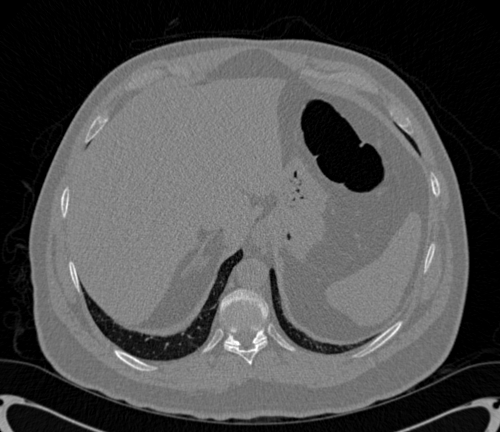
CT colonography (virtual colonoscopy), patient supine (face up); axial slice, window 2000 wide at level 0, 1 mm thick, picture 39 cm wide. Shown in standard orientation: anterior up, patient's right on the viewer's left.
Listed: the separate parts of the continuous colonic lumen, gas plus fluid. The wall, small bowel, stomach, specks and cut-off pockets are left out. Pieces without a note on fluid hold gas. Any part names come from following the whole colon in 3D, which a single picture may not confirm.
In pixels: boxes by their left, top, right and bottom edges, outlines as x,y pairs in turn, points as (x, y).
The slice lies about 17 cm above the iliac crests. The open lumen of the colon shows in one place.
1. Left colic (splenic) flexure, on the patient's left: outline (314,100,329,104,353,130,360,141,358,146,368,144,379,156,382,178,369,190,352,190,343,181,330,179,320,168,319,155,313,154,306,144,301,123,303,112); 3.5 cm wide.